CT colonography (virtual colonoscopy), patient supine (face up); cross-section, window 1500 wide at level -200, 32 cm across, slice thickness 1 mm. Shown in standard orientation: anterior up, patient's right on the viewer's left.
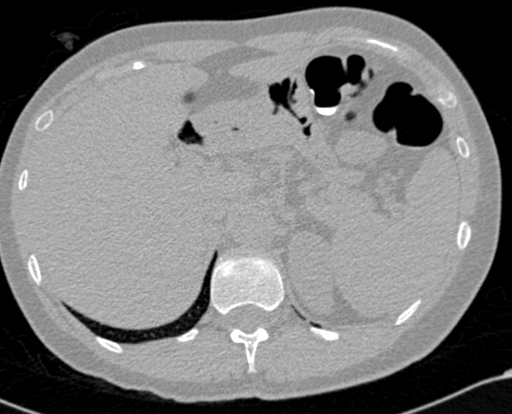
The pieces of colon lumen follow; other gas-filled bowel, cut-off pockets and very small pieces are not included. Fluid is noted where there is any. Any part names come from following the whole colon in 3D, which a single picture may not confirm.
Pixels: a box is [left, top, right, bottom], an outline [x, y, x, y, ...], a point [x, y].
Level: about 14 cm above the top of the iliac crests. The open lumen of the colon shows in 2 places.
Splenic flexure running into the transverse colon, on the patient's left, at outline [352, 55, 361, 57, 364, 62, 360, 71, 360, 82, 347, 81, 341, 84, 336, 89, 340, 97, 335, 111, 330, 114, 320, 113, 316, 109, 315, 91, 306, 79, 308, 65, 320, 57, 334, 57, 340, 60, 341, 67, 346, 73, 348, 58]: 2.3 cm wide, about 5% fluid, tagged (1290 HU), up to 6 mm deep, fluid at [316, 105, 336, 114]. Descending colon running into the splenic flexure, on the patient's left, at [373, 82, 441, 145]: 2.8 cm wide.
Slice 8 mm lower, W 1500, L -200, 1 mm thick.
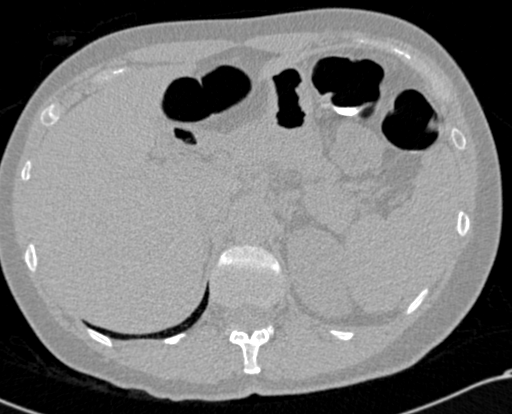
Colon lumen: 3 pieces.
Hepatic flexure, on the patient's right, at [163, 66, 249, 120]: 2.6 cm wide. Transverse colon near the splenic flexure, on the patient's left, at [312, 57, 383, 115]: 2.6 cm wide, 5% of it is fluid, tagged bright, near 1360 HU, up to 8 mm deep, fluid at [333, 104, 358, 115]. Descending colon near the splenic flexure, on the patient's left, at [382, 90, 436, 149]: 2.5 cm wide.
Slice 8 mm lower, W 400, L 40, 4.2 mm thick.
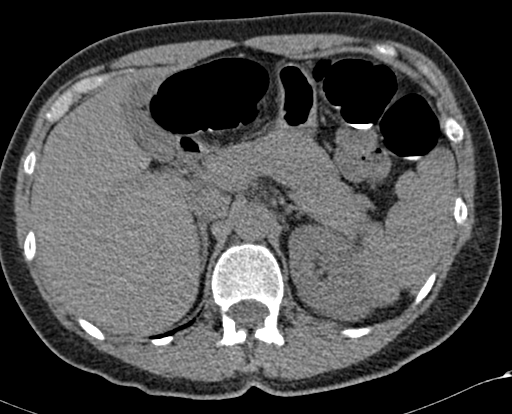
3 separate pieces of colon lumen.
Hepatic flexure, near the midline, at [152, 60, 266, 131]: 4.0 cm wide. Transverse colon near the splenic flexure, on the patient's left, at [324, 61, 394, 122]: 2.8 cm wide, gas-filled; some tagged residue lies along the wall. Descending colon near the splenic flexure, on the patient's left, at [381, 95, 436, 154]: 2.5 cm wide.